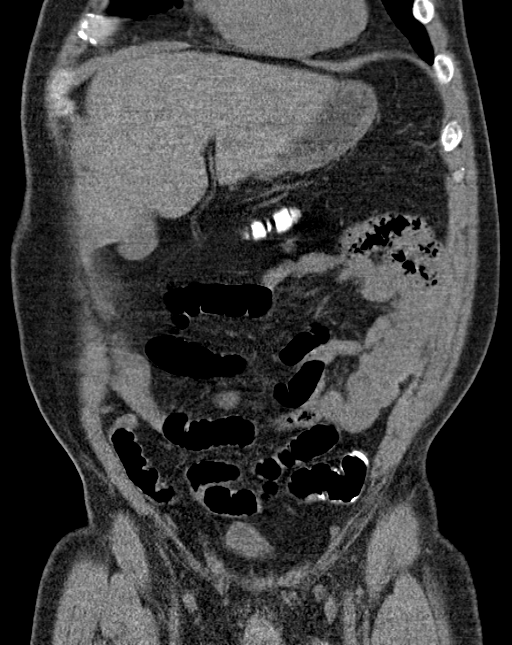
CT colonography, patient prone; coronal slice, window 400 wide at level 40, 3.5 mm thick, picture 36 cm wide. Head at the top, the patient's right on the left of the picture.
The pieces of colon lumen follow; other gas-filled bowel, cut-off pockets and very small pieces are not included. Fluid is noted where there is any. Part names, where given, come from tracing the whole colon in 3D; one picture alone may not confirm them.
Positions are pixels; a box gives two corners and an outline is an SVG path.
2 separate pieces of colon lumen.
Transverse colon, near the midline, at x1=275 y1=210 x2=292 y2=229: 1.0 cm wide, fluid-filled, almost no gas, tagged bright, near 760 HU. Sigmoid colon, on the patient's left, at outline M354 452L363 454L366 460L362 462L363 476L358 491L349 499L331 498L326 486L304 493H298L293 489L295 483L293 476L302 469L308 473L316 466H327L331 473L345 478L347 473L343 462L347 456L352 458L351 454Z: 1.5 cm wide, about 5% fluid, tagged (920 HU), fluid at x1=351 y1=452 x2=366 y2=462.